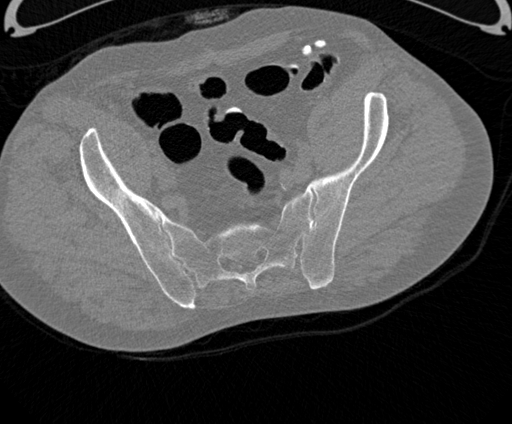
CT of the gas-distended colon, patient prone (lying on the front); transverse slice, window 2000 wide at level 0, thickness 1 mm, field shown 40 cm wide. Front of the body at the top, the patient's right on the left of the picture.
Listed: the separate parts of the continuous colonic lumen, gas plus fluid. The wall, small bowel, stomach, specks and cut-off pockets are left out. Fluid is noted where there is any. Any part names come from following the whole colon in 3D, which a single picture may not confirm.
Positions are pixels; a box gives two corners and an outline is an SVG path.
Level: about 9 cm below the top of the iliac crests. The open lumen of the colon shows in 5 places.
Sigmoid colon, on the patient's right, at x1=159 y1=124 x2=200 y2=162: 2.8 cm wide. Sigmoid colon, near the midline, at outline M212 109V121L215 123L222 122L228 114L239 113L245 116L247 120L262 125L266 131L265 139L283 148L284 156L273 160L244 146L241 143V138L245 132L242 128H239L232 139L227 142L217 140L211 134L209 126L211 119L209 115Z: 1.8 cm wide, gas, with bright residue at its wall. Sigmoid colon, near the midline, at outline M234 158H242L253 164L262 174V186H260L257 190H252L248 187L249 185L246 181L236 177L231 172L229 167L230 161Z: 1.6 cm wide. Sigmoid colon, near the midline, at x1=245 y1=66 x2=288 y2=94: 2.2 cm wide. Sigmoid colon, on the patient's left, at outline M326 57H330L331 65L328 71L325 69L322 71V80L312 88H303L302 83L312 70L315 63H317L323 69V59Z: 1.1 cm wide.
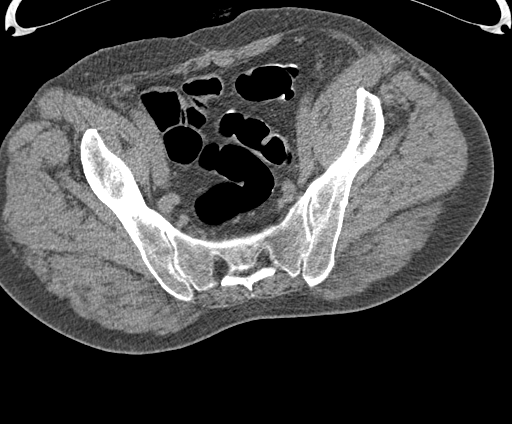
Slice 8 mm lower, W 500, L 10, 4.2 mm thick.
Colon lumen: 5 pieces.
Sigmoid colon, on the patient's right, at x1=165 y1=128 x2=201 y2=161: 2.5 cm wide. Sigmoid colon near the rectum, near the midline, at outline M211 146L217 148L218 155L227 146L245 150L264 165L272 179L269 193L264 199L214 221L202 217L197 202L215 187L234 185L243 188L245 180L229 178L215 166L205 165L202 155Z: 2.4 cm wide. Sigmoid colon, near the midline, at outline M230 114L240 115L244 122L249 119L256 120L267 128V133L260 139L257 147L242 142L235 132L229 134L223 131L222 121L226 115Z: 1.9 cm wide. Sigmoid colon, near the midline, at x1=237 y1=67 x2=290 y2=99: 2.3 cm wide. Sigmoid colon, near the midline, at outline M275 138L279 139L281 142L284 152L283 158L277 163L269 159L261 150Z: 1.5 cm wide.
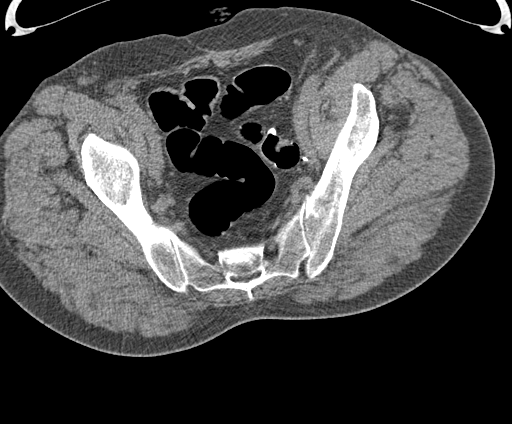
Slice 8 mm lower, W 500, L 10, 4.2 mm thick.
Colon lumen: 5 pieces.
Sigmoid colon near the rectum, on the patient's right, at outline M179 131H189L198 137L187 154L190 164L208 138L219 140L222 146L228 142L248 148L272 176L273 187L268 196L230 218L225 228L207 232L199 227L190 212L194 197L220 183L244 184L246 177L198 172L190 167L182 170L167 145L168 137Z: 3.1 cm wide. Sigmoid colon, near the midline, at outline M258 68H275L284 72L288 77L287 86L268 101L253 102L241 111L227 115L223 103L225 97L232 95L228 90L229 87L251 101L250 96L236 79Z: 2.6 cm wide. Sigmoid colon, near the midline, at x1=243 y1=126 x2=260 y2=140: 0.9 cm wide. Sigmoid colon, near the midline, at x1=262 y1=136 x2=276 y2=156: 0.7 cm wide. Sigmoid colon, near the midline, at x1=275 y1=148 x2=296 y2=166: 1.3 cm wide.